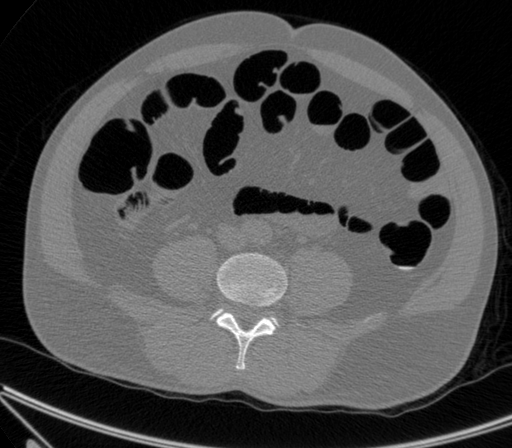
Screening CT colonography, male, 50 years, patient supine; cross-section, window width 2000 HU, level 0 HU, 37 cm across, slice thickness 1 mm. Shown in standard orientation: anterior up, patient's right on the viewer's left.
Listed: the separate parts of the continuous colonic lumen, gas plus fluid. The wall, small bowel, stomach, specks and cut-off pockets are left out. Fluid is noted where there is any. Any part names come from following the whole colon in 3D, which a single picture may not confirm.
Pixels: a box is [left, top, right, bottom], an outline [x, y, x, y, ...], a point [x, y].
The slice lies at the top of the iliac crests. Colon lumen: 2 pieces.
Ascending colon, on the patient's right, at [79, 119, 150, 193]: 3.5 cm wide. Descending colon, on the patient's left, at [380, 222, 430, 270]: 2.4 cm wide, 5% of it is fluid, contrast-tagged, about 320 HU, up to 5 mm deep, fluid at [397, 264, 414, 270].